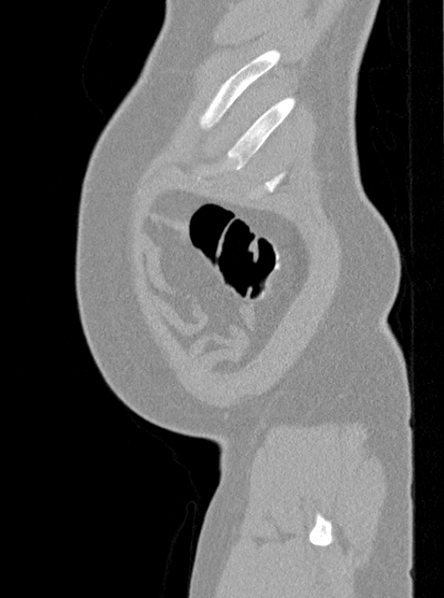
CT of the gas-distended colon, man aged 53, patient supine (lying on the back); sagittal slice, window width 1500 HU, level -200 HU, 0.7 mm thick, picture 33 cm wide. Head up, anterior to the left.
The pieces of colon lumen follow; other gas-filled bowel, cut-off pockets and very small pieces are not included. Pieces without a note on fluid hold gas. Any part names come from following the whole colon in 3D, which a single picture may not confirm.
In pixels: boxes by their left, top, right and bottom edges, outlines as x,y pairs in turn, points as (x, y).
The plane lies 14 cm right of the midline. Colon lumen: 2 pieces.
| Part | Place | Width | Content |
| --- | --- | --- | --- |
| cecum near the ascending colon | outline (206,204,217,205,233,214,217,240,214,263,200,247,194,245,190,236,192,216) | 2.4 cm | gas |
| cecum-ascending junction | outline (236,219,253,234,247,251,252,253,251,260,254,264,259,258,260,239,271,246,274,255,272,269,258,283,258,293,252,297,252,285,246,287,243,296,226,282,218,264,226,233) | 2.4 cm | gas-filled; some tagged residue lies along the wall |